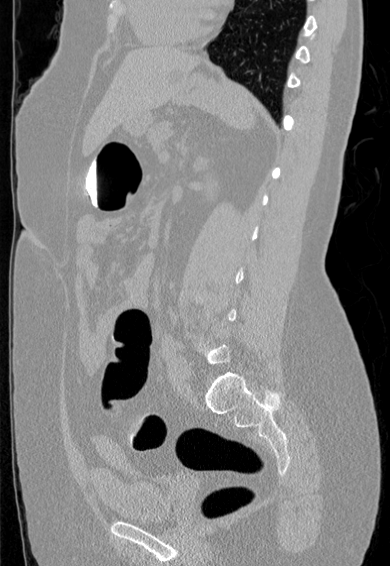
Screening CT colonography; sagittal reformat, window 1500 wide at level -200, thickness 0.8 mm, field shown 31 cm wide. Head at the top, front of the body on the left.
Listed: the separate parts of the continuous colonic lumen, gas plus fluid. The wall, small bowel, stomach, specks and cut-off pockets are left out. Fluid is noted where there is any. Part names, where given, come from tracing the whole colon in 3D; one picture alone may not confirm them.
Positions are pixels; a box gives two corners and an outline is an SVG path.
Patient prone: fluid settles along the front wall.
The plane lies 3 cm left of the midline. 5 separate pieces of colon lumen.
1. Transverse colon: x1=87 y1=142 x2=141 y2=210; 3.8 cm wide; 15% of it is fluid, tagged (1060 HU), up to 10 mm deep, fluid at x1=87 y1=157 x2=99 y2=207.
2. Sigmoid colon: outline M130 310L141 311L149 324L151 341L148 345L146 377L133 396L110 399L107 401L110 406L108 408L102 399L105 372L109 363L121 361L116 355V349L125 345L115 339L116 321L122 313Z; 2.9 cm wide.
3. Sigmoid colon: x1=134 y1=416 x2=166 y2=450; 2.0 cm wide; gas, with bright residue at its wall.
4. Rectum near the sigmoid colon: x1=176 y1=429 x2=261 y2=472; 3.2 cm wide.
5. Rectum: x1=202 y1=487 x2=253 y2=517; 2.0 cm wide.